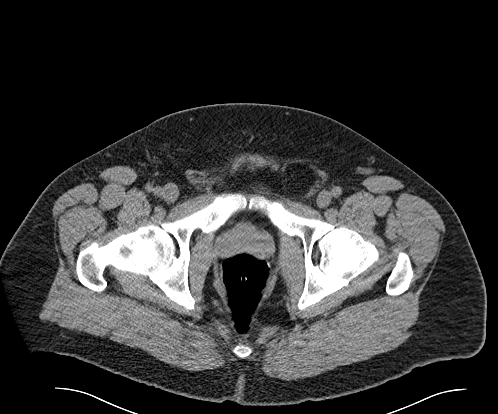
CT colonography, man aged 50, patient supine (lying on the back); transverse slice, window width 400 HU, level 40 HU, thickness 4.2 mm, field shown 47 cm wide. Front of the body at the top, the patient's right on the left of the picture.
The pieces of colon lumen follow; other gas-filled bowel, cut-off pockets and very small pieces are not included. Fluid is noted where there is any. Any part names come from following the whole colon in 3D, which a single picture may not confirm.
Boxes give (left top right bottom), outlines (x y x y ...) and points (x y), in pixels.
The slice lies about 17 cm below the top of the iliac crests. Colon lumen: one piece.
1. Rectum, near the midline: outline (238 257 250 257 258 263 265 264 262 283 255 291 258 298 252 304 247 322 241 329 237 326 235 311 232 307 233 300 224 280 224 263); 3.6 cm wide.